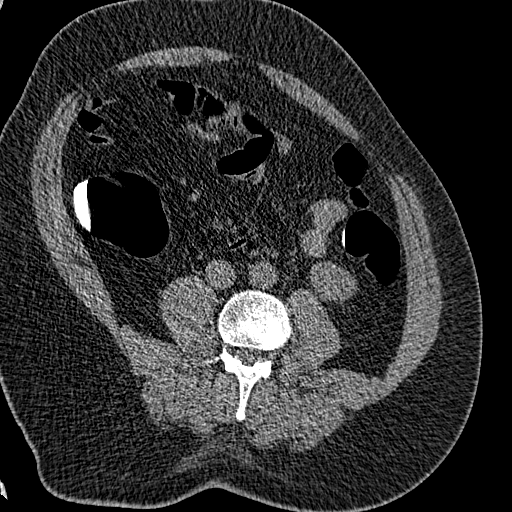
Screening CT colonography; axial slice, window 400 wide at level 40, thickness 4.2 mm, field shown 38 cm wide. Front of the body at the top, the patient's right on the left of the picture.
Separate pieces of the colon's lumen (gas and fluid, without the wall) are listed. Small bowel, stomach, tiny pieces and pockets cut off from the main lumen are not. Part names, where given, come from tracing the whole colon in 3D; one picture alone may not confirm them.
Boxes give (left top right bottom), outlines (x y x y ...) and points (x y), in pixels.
The fluid lies against the right wall of the bowel, so the patient is in right lateral decubitus.
The slice lies about 3 cm above the iliac crests. 3 separate pieces of colon lumen.
Ascending colon, on the patient's right, at outline (133 176 143 178 156 191 166 222 166 240 149 256 132 254 124 244 113 242 97 216 94 195 89 197 86 188 85 196 81 194 83 199 74 192 79 184 86 181 86 188 90 179 97 178 133 194 127 182): 4.0 cm wide, a little fluid, contrast-tagged, about 970 HU, up to 10 mm deep, fluid at (74 181 87 198). Ascending colon, on the patient's right, at (77 209 97 234): 0.6 cm wide, about 75% fluid, tagged (820 HU), fluid at (77 210 92 231). Descending colon, on the patient's left, at (346 211 397 278): 2.8 cm wide, gas, with bright residue at its wall.
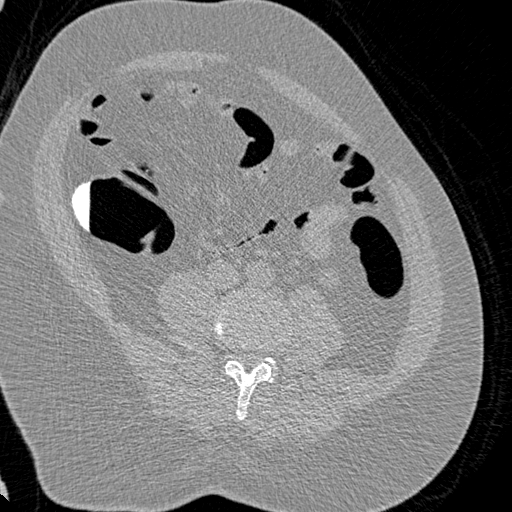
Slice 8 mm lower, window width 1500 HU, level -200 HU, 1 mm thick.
Colon lumen: 3 pieces.
Cecum-ascending junction, on the patient's right, at outline (111 178 165 212 174 230 165 250 158 253 152 250 155 228 139 239 142 249 132 252 95 236 82 225 72 202 76 190 94 180): 4.3 cm wide, 10% of it is fluid, contrast-tagged, about 930 HU, up to 14 mm deep, fluid at (72 182 90 230). Cecum-ascending junction, on the patient's right, at (122 170 156 194): 0.6 cm wide, no fluid. Descending colon, on the patient's left, at outline (366 216 382 224 400 254 402 283 389 297 381 296 369 285 360 259 360 248 350 236 354 223): 2.9 cm wide, gas only.
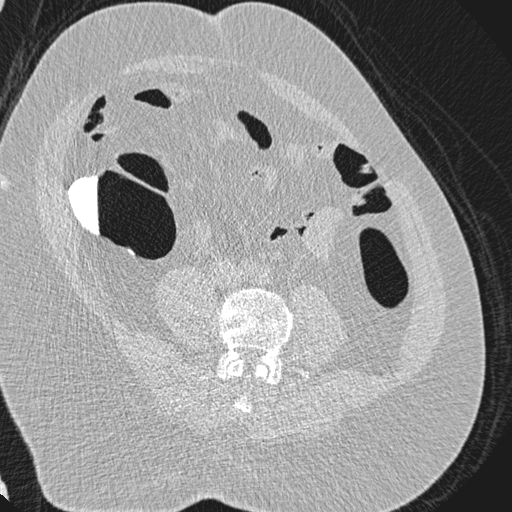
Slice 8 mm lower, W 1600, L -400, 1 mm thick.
3 separate pieces of colon lumen.
Cecum-ascending junction, on the patient's right, at outline (106 170 164 198 175 226 173 244 165 255 154 259 136 255 129 246 116 244 103 235 95 237 76 216 68 193 70 187 82 178 93 176 97 182): 4.7 cm wide, about 20% fluid, tagged bright, near 980 HU, up to 24 mm deep, fluid at (68 176 100 237). Cecum-ascending junction, on the patient's right, at outline (129 153 139 153 154 159 163 171 167 181 167 191 152 186 125 170 117 160 120 155): 1.8 cm wide, gas only. Descending colon, on the patient's left, at (360 228 407 307): 3.0 cm wide, gas only.